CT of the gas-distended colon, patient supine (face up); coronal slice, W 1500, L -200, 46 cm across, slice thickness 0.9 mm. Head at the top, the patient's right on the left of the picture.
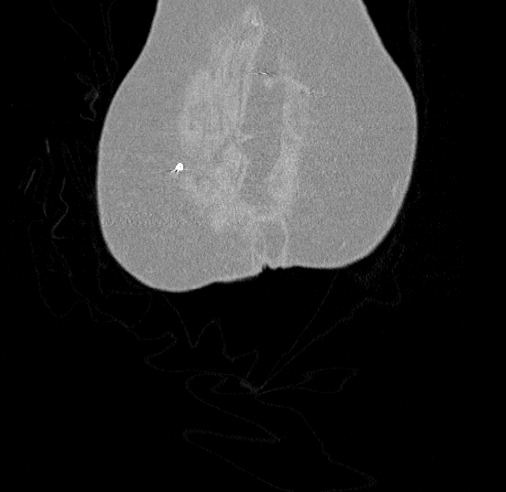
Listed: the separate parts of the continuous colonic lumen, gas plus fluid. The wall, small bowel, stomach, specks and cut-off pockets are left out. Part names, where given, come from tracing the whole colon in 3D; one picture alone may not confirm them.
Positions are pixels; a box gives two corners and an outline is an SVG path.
The open lumen of the colon shows in one place.
1. Transverse colon, on the patient's right: x1=223 y1=67 x2=239 y2=72; 0.5 cm wide; filled with fluid, untagged (20 HU).